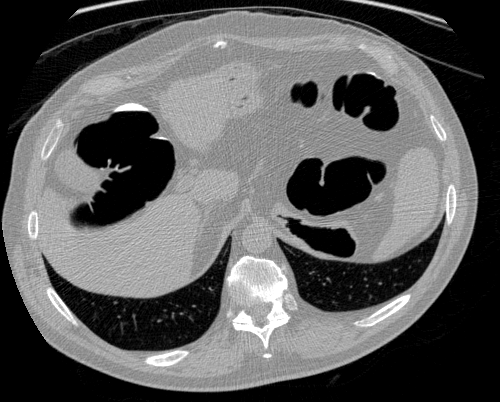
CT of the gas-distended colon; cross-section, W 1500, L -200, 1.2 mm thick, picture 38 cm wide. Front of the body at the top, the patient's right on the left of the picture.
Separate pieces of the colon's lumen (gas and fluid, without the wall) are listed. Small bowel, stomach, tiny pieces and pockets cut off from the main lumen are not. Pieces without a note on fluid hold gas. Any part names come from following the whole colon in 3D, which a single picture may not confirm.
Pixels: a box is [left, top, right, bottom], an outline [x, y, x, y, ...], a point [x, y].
Patient prone (lying on the front): fluid settles along the anterior wall.
The slice lies about 16 cm above the top of the iliac crests. 4 separate pieces of colon lumen.
1. Transverse colon running into the right colic (hepatic) flexure, on the patient's right: outline [126, 104, 146, 108, 157, 123, 157, 130, 148, 137, 172, 146, 171, 176, 156, 197, 145, 200, 141, 207, 118, 220, 104, 225, 78, 221, 74, 213, 79, 207, 87, 205, 94, 212, 91, 203, 95, 202, 96, 193, 107, 192, 101, 186, 104, 181, 113, 180, 109, 175, 127, 171, 132, 165, 119, 168, 116, 163, 111, 167, 109, 157, 106, 166, 92, 166, 79, 155, 78, 140, 75, 141, 84, 128, 107, 121, 116, 108]; 3.7 cm wide; a little fluid, tagged (1080 HU), up to 7 mm deep, fluid at [115, 104, 147, 112].
2. Descending colon, on the patient's left: [287, 157, 385, 214]; 3.3 cm wide.
3. Transverse colon, on the patient's left: [291, 82, 316, 106]; 1.4 cm wide.
4. Splenic flexure running into the transverse colon, on the patient's left: [333, 74, 397, 130]; 2.3 cm wide.